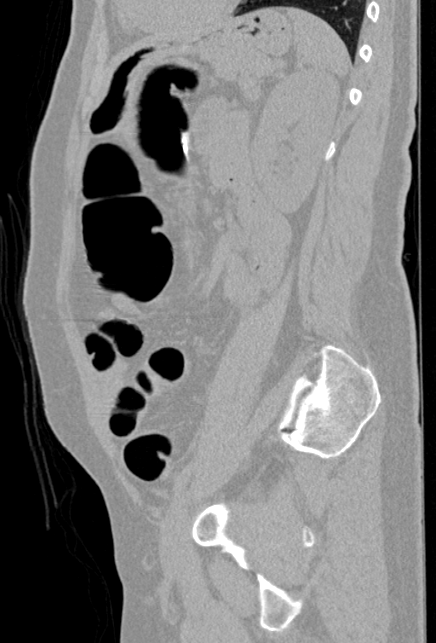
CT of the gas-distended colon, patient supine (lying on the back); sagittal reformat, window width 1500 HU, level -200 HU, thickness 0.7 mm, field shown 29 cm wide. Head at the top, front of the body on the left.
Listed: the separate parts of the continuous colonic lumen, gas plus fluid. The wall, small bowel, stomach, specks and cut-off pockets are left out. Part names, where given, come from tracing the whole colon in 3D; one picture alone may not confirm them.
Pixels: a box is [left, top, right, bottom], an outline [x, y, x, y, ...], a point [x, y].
The plane lies 6 cm left of the midline. The open lumen of the colon shows in 7 places.
1. Transverse colon: [83, 144, 172, 300]; 4.5 cm wide; gas-filled, no fluid.
2. Sigmoid colon: [110, 413, 135, 435]; 1.4 cm wide; gas only.
3. Sigmoid colon: [117, 388, 144, 410]; 1.3 cm wide; no fluid.
4. Sigmoid colon: [124, 435, 170, 480]; 2.1 cm wide; no fluid.
5. Sigmoid colon: [138, 373, 150, 389]; 0.6 cm wide; no fluid.
6. Transverse colon near the splenic flexure: outline [164, 66, 170, 70, 188, 70, 196, 79, 192, 87, 179, 88, 174, 82, 169, 83, 168, 92, 178, 99, 186, 117, 186, 128, 179, 128, 183, 159, 181, 166, 174, 171, 161, 168, 142, 148, 139, 137, 140, 100, 145, 82, 149, 75]; 2.8 cm wide; gas-filled; some tagged residue lies along the wall.
7. Sigmoid colon: [149, 348, 182, 380]; 1.9 cm wide; gas-filled, no fluid.